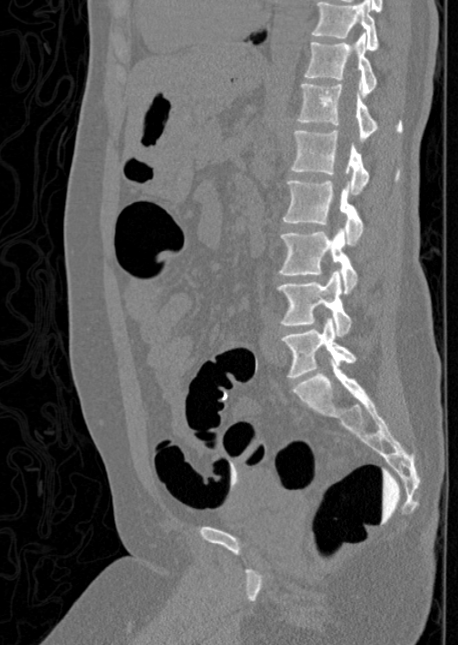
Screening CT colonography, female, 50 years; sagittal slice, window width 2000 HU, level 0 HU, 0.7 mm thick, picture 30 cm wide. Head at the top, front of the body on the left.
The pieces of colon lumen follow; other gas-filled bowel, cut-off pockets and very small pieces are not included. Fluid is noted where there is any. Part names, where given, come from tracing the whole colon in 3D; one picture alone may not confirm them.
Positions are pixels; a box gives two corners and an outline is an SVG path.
The fluid lies against the posterior wall of the bowel, so the patient is supine (lying on the back).
The plane lies 2 cm left of the midline. Colon lumen: 7 pieces.
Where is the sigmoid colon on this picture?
Outline M165 441H169L165 448L175 446L180 450L183 461L201 477L205 485L209 483L208 478L216 483L221 481V474L214 471L215 462L222 459L228 464L231 462L236 472V481L232 488L227 489L219 505L194 507L171 493L158 475L155 464L156 455L160 451L157 447Z, 2.1 cm wide, about 5% fluid, tagged bright, near 690 HU, up to 6 mm deep, fluid at x1=228 y1=464 x2=236 y2=488; outline M236 348L252 353L253 373L247 380L241 381L230 371L224 372L231 387H216L222 393L216 400L223 405L216 412L219 422L206 430L214 434L213 439H201L195 434L199 431L190 427L186 415L190 384L205 363L215 364L217 356Z, 2.1 cm wide, gas, with bright residue at its wall; x1=224 y1=422 x2=253 y2=455, 1.6 cm wide; x1=247 y1=446 x2=263 y2=464, 0.6 cm wide; x1=276 y1=442 x2=313 y2=488, 2.4 cm wide.
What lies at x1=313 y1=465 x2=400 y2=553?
Rectum, 3.7 cm wide, fluid fills about 15%, tagged bright, near 880 HU, up to 15 mm deep, fluid at x1=379 y1=468 x2=400 y2=524.
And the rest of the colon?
Transverse colon, x1=115 y1=202 x2=183 y2=276, 3.6 cm wide.